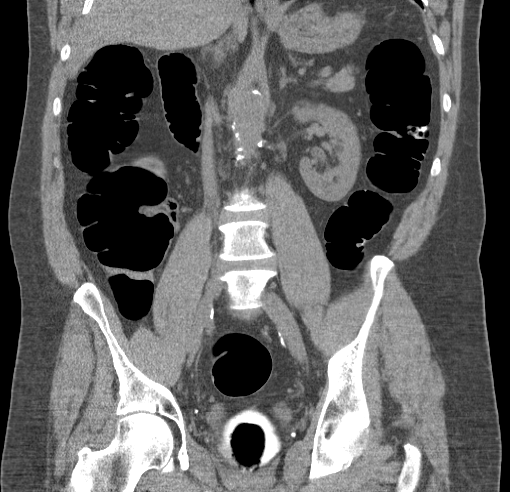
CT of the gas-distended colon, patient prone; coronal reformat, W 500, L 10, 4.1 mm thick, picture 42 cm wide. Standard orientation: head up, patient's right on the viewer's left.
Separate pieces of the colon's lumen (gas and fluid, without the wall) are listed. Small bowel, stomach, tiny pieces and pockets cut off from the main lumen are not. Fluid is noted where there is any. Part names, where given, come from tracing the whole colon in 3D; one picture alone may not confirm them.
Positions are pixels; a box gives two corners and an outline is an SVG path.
The open lumen of the colon shows in 8 places.
1. Transverse colon running into the right colic (hepatic) flexure, on the patient's right: outline M117 46L139 53L149 72L151 88L142 96L137 95L136 89L122 95L138 102L132 112L117 111L119 116H133L121 119L123 123H136L132 140L125 144L116 139L114 142L123 147L116 152L108 147L104 166L83 170L73 159V153L79 150L70 148L68 129L74 121L68 118L74 103L100 102L96 98H79V85L97 92L100 88L78 79L81 74L90 75L88 66L102 49Z; 3.9 cm wide.
2. Cecum near the ascending colon, on the patient's right: x1=78 y1=167 x2=172 y2=269; 4.2 cm wide.
3. Rectosigmoid region, near the midline: x1=213 y1=335 x2=270 y2=394; 3.7 cm wide.
4. Rectum, near the midline: x1=229 y1=411 x2=269 y2=423; 0.9 cm wide; filled with fluid, tagged bright, near 370 HU.
5. Rectum, near the midline: x1=234 y1=426 x2=262 y2=462; 2.2 cm wide; gas-filled; some tagged residue lies along the wall.
6. Descending colon, on the patient's left: outline M357 192L376 194L389 208L380 227L369 237L361 235V241L354 243L356 249L361 248L358 251L359 259L353 265L341 267L334 265L328 257L327 245L334 242L326 238L325 232L333 214L342 207L349 208V200Z; 3.0 cm wide.
7. Descending colon near the left colic (splenic) flexure, on the patient's left: x1=367 y1=40 x2=430 y2=134; 3.6 cm wide.
8. Descending colon, on the patient's left: outline M381 134H388L397 140L426 141L424 150L419 152L421 158L409 156L411 160L418 163V166H412V171L417 173L412 187L403 191L387 190L377 178L369 176L368 164L371 159L384 160L385 156L391 155L384 150L376 149L375 141Z; 2.8 cm wide.